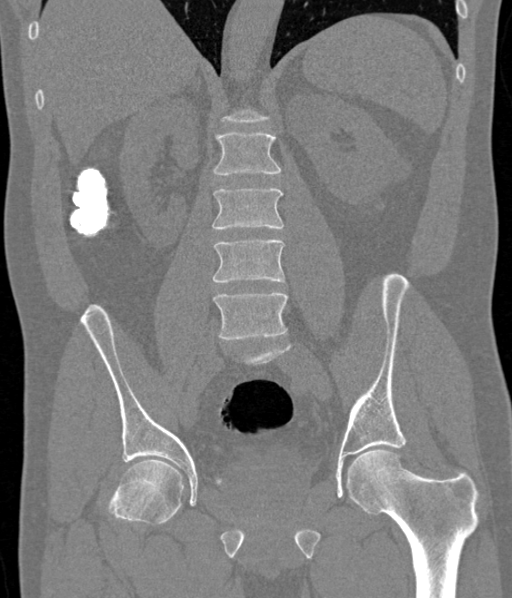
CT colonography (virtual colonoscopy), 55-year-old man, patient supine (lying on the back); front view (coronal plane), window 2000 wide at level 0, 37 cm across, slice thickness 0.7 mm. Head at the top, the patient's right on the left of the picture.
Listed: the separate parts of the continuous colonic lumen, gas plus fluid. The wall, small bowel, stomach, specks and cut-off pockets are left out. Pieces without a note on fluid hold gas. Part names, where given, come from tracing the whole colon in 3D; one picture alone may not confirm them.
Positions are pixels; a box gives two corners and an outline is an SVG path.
2 separate pieces of colon lumen.
1. Ascending colon near the right colic (hepatic) flexure, on the patient's right: x1=70 y1=168 x2=108 y2=235; 2.2 cm wide; filled with fluid, tagged (2330 HU).
2. Sigmoid colon near the rectum, near the midline: x1=224 y1=380 x2=292 y2=432; 3.4 cm wide.